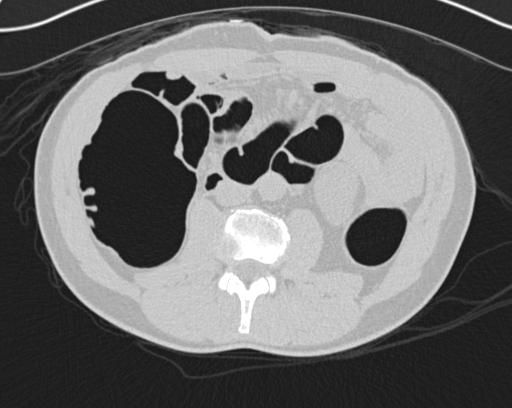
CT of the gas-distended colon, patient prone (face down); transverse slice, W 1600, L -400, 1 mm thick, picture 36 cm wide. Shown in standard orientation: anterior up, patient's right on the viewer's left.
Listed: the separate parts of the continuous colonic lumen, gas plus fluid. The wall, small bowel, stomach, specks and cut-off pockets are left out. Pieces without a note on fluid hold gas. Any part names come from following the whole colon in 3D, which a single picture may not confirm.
In pixels: boxes by their left, top, right and bottom edges, outlines as x,y pairs in turn, points as (x, y).
Height: about 4 cm above the top of the iliac crests. Colon lumen: 2 pieces.
Loop of colon, on the patient's right, at (l=79, t=91, r=195, b=266): 6.6 cm wide. Loop of colon, on the patient's left, at (l=346, t=209, r=405, b=265): 3.5 cm wide.
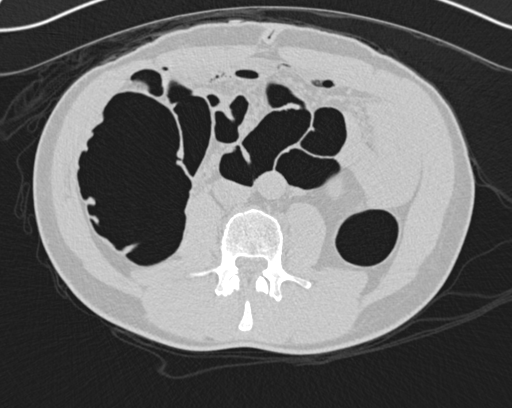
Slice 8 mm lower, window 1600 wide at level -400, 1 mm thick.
2 separate pieces of colon lumen.
Loop of colon, on the patient's right, at (l=78, t=92, r=190, b=264): 6.5 cm wide. Loop of colon, on the patient's left, at (l=336, t=210, r=397, b=265): 3.7 cm wide.
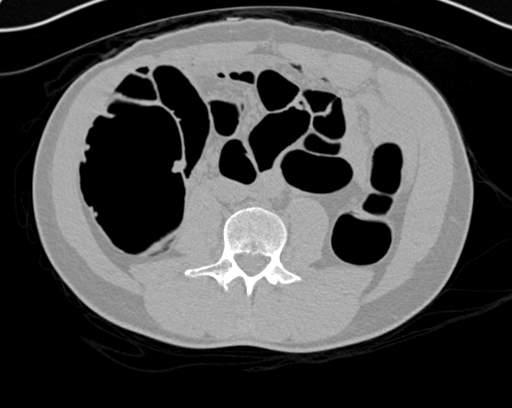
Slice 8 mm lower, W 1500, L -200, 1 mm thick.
Colon lumen: 4 pieces.
Loop of colon, on the patient's right, at (l=80, t=102, r=184, b=253): 6.2 cm wide. Loop of colon, on the patient's left, at (l=332, t=214, r=390, b=264): 3.1 cm wide. Loop of colon, on the patient's left, at (l=363, t=194, r=391, b=212): 1.2 cm wide. Loop of colon, on the patient's left, at (l=371, t=144, r=401, b=193): 1.9 cm wide.